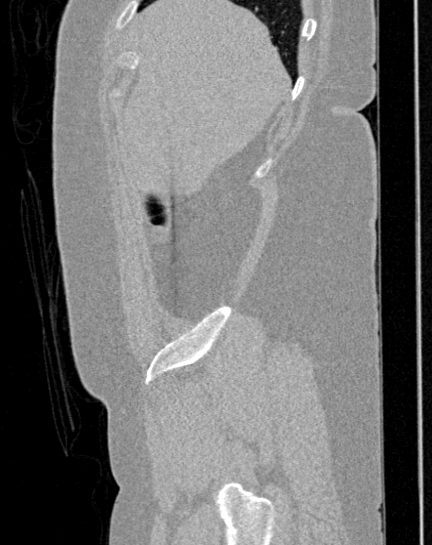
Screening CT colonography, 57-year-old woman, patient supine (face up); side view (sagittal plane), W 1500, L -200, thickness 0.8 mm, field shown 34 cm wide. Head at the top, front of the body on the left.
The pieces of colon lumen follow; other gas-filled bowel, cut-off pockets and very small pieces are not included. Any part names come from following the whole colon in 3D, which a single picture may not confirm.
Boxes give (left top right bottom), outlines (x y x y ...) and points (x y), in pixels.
The plane lies 13 cm right of the midline. The open lumen of the colon shows in one place.
1. Ascending colon: (149 203 161 214); 0.7 cm wide; gas only.